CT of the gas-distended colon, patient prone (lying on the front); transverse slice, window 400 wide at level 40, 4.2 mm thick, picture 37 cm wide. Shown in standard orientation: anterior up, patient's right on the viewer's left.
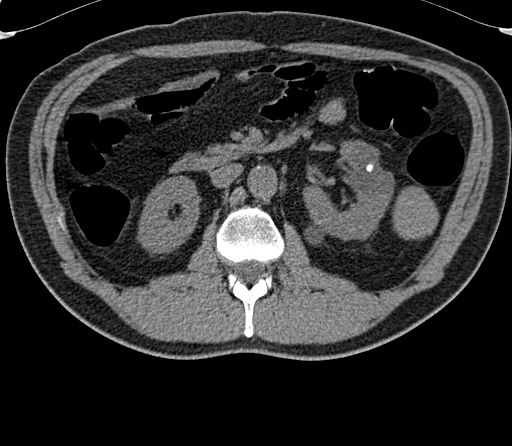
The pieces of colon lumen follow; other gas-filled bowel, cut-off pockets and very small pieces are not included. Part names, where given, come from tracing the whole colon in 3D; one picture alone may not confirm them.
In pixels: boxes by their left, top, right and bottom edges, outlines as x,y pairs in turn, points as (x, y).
Level: about 9 cm above the iliac crests. Colon lumen: 3 pieces.
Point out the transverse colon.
On the patient's left, (l=355, t=68, r=435, b=135), 3.2 cm wide, gas only.
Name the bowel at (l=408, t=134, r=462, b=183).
Descending colon, 3.4 cm wide, gas only.
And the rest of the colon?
Ascending colon, on the patient's right, (l=73, t=188, r=128, b=243), 2.9 cm wide, gas-filled, no fluid.